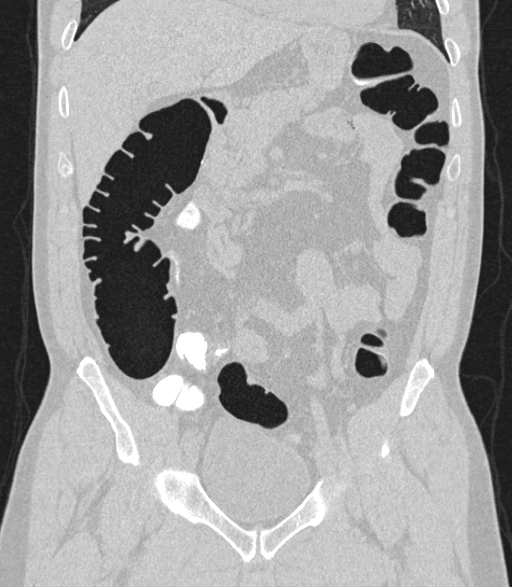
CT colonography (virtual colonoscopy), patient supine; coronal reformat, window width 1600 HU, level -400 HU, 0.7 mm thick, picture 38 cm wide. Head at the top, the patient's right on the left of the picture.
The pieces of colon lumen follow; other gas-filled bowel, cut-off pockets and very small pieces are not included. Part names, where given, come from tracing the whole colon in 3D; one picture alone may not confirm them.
Pixels: a box is [left, top, right, bottom], an outline [x, y, x, y, ...], a point [x, y].
Colon lumen: 10 pieces.
Ascending colon near the cecum, on the patient's right, at outline [184, 99, 198, 103, 210, 124, 195, 177, 178, 193, 165, 182, 171, 193, 166, 203, 152, 199, 157, 213, 143, 212, 152, 224, 142, 229, 131, 223, 136, 232, 123, 233, 124, 244, 138, 238, 134, 252, 148, 240, 154, 244, 160, 256, 152, 267, 167, 258, 162, 298, 172, 297, 176, 309, 166, 360, 152, 375, 136, 378, 115, 362, 97, 322, 95, 291, 102, 278, 92, 280, 85, 263, 98, 256, 84, 259, 84, 253, 86, 240, 102, 239, 83, 235, 84, 226, 98, 226, 84, 222, 83, 210, 101, 210, 90, 204, 94, 192, 110, 195, 97, 186, 103, 176, 115, 178, 105, 170, 111, 157, 119, 150, 135, 156, 123, 148, 127, 138, 134, 132, 153, 137, 140, 127, 142, 118]: 5.2 cm wide, gas only. Cecum, on the patient's right, at [153, 375, 202, 408]: 2.0 cm wide, filled with fluid, tagged (1060 HU). Sigmoid colon near the rectum, near the midline, at outline [232, 363, 241, 365, 247, 386, 259, 386, 265, 394, 269, 392, 282, 402, 286, 409, 283, 421, 276, 426, 265, 427, 259, 422, 239, 418, 225, 408, 219, 398, 221, 386, 218, 377, 222, 369]: 2.5 cm wide, filled with gas. Splenic flexure, on the patient's left, at [352, 43, 411, 77]: 2.3 cm wide, filled with gas. Junction of the sigmoid and descending colon, on the patient's left, at [356, 348, 385, 376]: 1.7 cm wide, gas-filled, no fluid. Descending colon near the splenic flexure, on the patient's left, at outline [406, 75, 410, 75, 413, 80, 407, 87, 408, 92, 415, 85, 418, 85, 417, 92, 421, 88, 427, 88, 437, 102, 434, 110, 410, 128, 402, 128, 393, 121, 393, 116, 397, 112, 395, 110, 379, 112, 365, 105, 361, 98, 363, 90]: 2.4 cm wide, no fluid. Junction of the sigmoid and descending colon, on the patient's left, at [362, 334, 381, 345]: 0.8 cm wide, no fluid. Descending colon, on the patient's left, at [388, 202, 425, 236]: 2.1 cm wide, filled with gas. Descending colon, on the patient's left, at [396, 149, 444, 198]: 2.2 cm wide, filled with gas. Descending colon, on the patient's left, at [415, 122, 448, 145]: 1.4 cm wide, filled with gas.